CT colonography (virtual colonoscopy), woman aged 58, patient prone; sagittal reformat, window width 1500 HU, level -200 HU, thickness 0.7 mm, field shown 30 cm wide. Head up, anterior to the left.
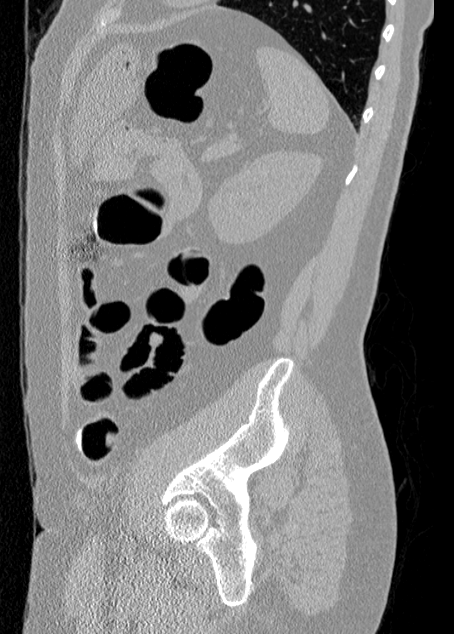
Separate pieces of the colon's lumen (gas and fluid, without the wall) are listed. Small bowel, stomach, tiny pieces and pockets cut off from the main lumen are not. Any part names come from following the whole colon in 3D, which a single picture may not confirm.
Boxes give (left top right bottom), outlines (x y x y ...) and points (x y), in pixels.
The plane lies 7 cm left of the midline. Colon lumen: 5 pieces.
1. Colonic loop: outline (103 419 108 419 116 427 116 432 108 429 104 434 104 446 107 449 105 454 98 458 83 456 78 450 76 443 78 430 80 428 85 428 89 424 102 421); 1.9 cm wide; about 15% fluid, contrast-tagged, about 820 HU, fluid at (76 428 86 456).
2. Colonic loop: (93 195 161 243); 3.1 cm wide; fluid fills about 5%, tagged bright, near 340 HU, up to 4 mm deep, fluid at (93 211 98 233).
3. Colonic loop: (138 190 162 205); 0.6 cm wide; no fluid.
4. Colonic loop: (146 44 211 121); 3.1 cm wide; gas-filled, no fluid.
5. Colonic loop: outline (249 265 258 268 263 279 261 290 253 291 263 301 258 319 237 337 224 343 208 340 203 327 209 310 217 302 229 300 239 274); 2.5 cm wide; no fluid.